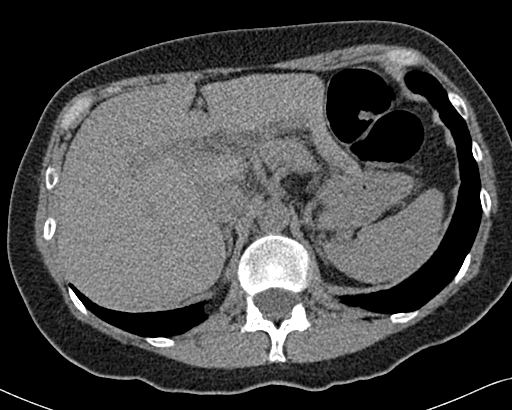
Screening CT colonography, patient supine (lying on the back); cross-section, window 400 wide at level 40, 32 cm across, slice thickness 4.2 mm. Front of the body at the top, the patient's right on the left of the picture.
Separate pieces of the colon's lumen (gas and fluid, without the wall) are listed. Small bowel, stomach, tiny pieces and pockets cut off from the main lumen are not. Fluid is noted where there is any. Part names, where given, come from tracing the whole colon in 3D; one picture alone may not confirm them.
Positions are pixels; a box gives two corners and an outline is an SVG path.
Height: about 12 cm above the top of the iliac crests. Colon lumen: 2 pieces.
Left colic (splenic) flexure running into the transverse colon, on the patient's left, at x1=328 y1=70 x2=388 y2=140: 2.4 cm wide. Left colic (splenic) flexure, on the patient's left, at x1=356 y1=112 x2=421 y2=160: 2.8 cm wide.